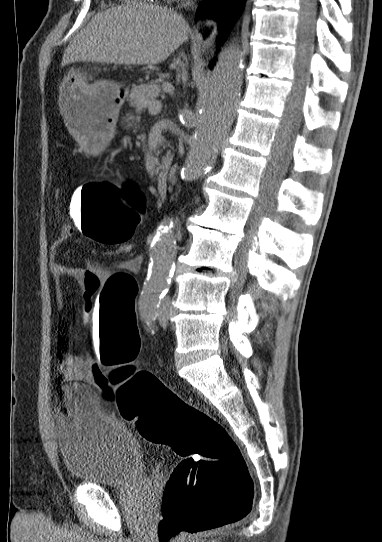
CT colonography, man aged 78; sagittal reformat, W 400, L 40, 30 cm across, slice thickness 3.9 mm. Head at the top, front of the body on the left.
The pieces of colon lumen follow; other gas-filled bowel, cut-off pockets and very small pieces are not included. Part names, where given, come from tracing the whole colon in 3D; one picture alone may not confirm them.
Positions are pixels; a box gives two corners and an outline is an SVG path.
The fluid lies against the anterior wall of the bowel, so the patient is prone (lying on the front).
The plane lies in the midline. The open lumen of the colon shows in 5 places.
1. Colon: x1=70 y1=185 x2=138 y2=242; 3.6 cm wide; about 15% fluid, tagged bright, near 690 HU, up to 10 mm deep, fluid at x1=70 y1=187 x2=82 y2=231.
2. Colon: x1=93 y1=275 x2=139 y2=364; 3.5 cm wide; about 10% fluid, tagged bright, near 740 HU, up to 6 mm deep, fluid at x1=93 y1=298 x2=100 y2=359.
3. Colon: x1=112 y1=367 x2=132 y2=381; 0.8 cm wide; gas-filled, no fluid.
4. Colon: outline M141 372L152 375L182 403L217 424L237 448L252 484L250 508L245 514L234 521L196 531L182 526L161 541L164 493L175 469L191 458L187 472H182L185 512L198 482L200 461L220 462L224 458L196 451L181 455L170 444L149 440L142 434L137 426L141 412L128 419L123 416L118 391Z; 4.4 cm wide; gas, with bright residue at its wall.
5. Colon: x1=128 y1=191 x2=143 y2=209; 0.9 cm wide; gas only.